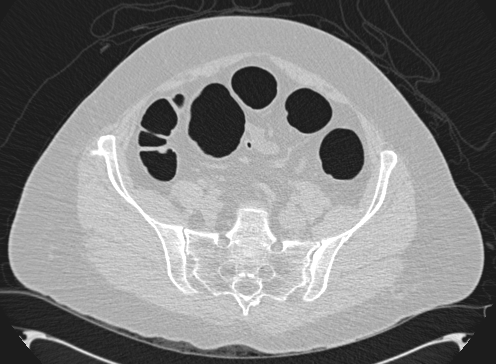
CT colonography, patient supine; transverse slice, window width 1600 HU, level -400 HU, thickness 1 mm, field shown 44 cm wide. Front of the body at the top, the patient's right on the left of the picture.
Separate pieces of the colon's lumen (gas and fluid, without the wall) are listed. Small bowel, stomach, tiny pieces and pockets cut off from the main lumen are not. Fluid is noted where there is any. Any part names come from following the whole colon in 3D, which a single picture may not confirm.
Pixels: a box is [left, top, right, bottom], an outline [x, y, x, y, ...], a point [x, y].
Level: about 6 cm below the iliac crests. 8 separate pieces of colon lumen.
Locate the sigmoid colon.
On the patient's right, [139, 132, 165, 145], 1.2 cm wide; on the patient's right, [140, 150, 175, 180], 2.2 cm wide; on the patient's right, [141, 99, 176, 135], 2.7 cm wide; on the patient's right, [174, 95, 182, 105], 0.7 cm wide; near the midline, [232, 67, 276, 108], 3.3 cm wide; on the patient's left, [286, 88, 331, 132], 3.5 cm wide.
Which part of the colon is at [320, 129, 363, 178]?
Sigmoid-descending junction, 3.7 cm wide.
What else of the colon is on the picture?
Cecum, on the patient's right, [189, 84, 244, 156], 4.7 cm wide.
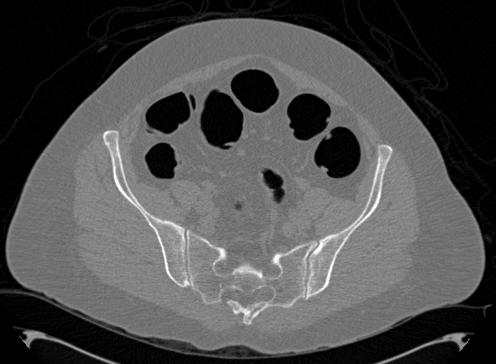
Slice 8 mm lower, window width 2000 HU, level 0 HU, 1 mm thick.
7 separate pieces of colon lumen.
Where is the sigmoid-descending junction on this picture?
On the patient's left, [315, 127, 359, 177], 3.3 cm wide.
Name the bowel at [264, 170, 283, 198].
Sigmoid colon, 1.1 cm wide.
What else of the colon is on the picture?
Sigmoid colon, on the patient's right, [146, 92, 189, 132], 2.7 cm wide.
Sigmoid colon, on the patient's right, [146, 143, 176, 177], 2.4 cm wide.
Cecum, on the patient's right, [201, 90, 242, 148], 3.6 cm wide.
Sigmoid colon, near the midline, [231, 70, 277, 111], 3.4 cm wide.
Sigmoid colon, on the patient's left, [288, 94, 329, 139], 3.2 cm wide.
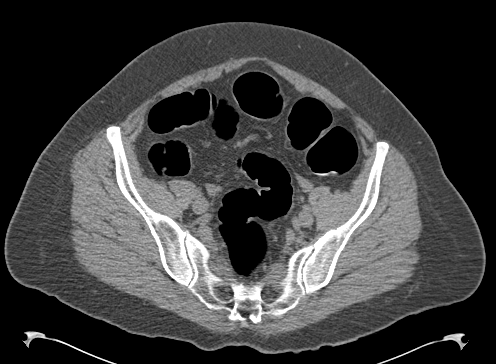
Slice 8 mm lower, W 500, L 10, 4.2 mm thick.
7 separate pieces of colon lumen.
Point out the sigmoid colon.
On the patient's right, outline [198, 90, 204, 90, 208, 95, 208, 107, 204, 115, 199, 115, 189, 123, 181, 122, 165, 131, 156, 131, 151, 127, 149, 117, 155, 106, 164, 100, 184, 93, 188, 93, 194, 98], 2.4 cm wide; on the patient's right, [150, 142, 188, 174], 1.9 cm wide; sigmoid colon near the rectum, near the midline, outline [252, 154, 273, 160, 284, 169, 291, 188, 290, 203, 283, 213, 273, 217, 254, 214, 245, 218, 245, 225, 254, 224, 259, 229, 262, 246, 252, 264, 239, 271, 223, 234, 225, 223, 220, 214, 228, 194, 253, 190, 261, 198, 262, 191, 272, 189, 270, 185, 259, 184, 259, 178, 253, 178, 244, 167, 244, 160], 2.9 cm wide; near the midline, [234, 73, 281, 116], 3.3 cm wide; on the patient's left, [288, 99, 330, 147], 3.0 cm wide; sigmoid colon near the descending colon, on the patient's left, [308, 127, 356, 171], 3.3 cm wide.
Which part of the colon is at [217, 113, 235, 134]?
Cecum, 1.3 cm wide.